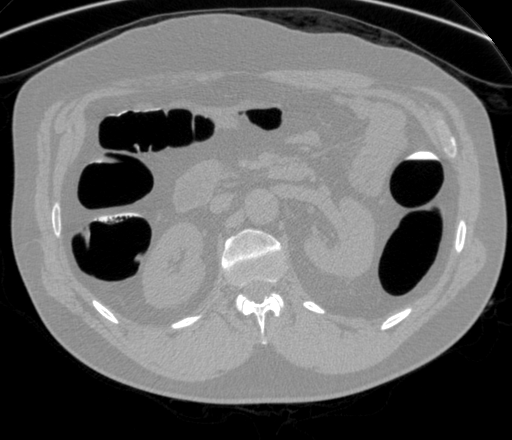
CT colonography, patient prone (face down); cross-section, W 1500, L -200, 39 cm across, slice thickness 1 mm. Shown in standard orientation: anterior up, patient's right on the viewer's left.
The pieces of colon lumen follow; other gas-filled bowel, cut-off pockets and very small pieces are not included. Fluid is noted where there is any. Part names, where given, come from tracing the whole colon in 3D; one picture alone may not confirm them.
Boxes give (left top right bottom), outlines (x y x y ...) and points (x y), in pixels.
Level: about 11 cm above the top of the iliac crests. The open lumen of the colon shows in 5 places.
Colon, on the patient's right, at (72 218 150 280): 3.5 cm wide, gas, with bright residue at its wall. Colon, on the patient's right, at (78 154 152 208): 3.3 cm wide. Colon, on the patient's right, at (99 110 212 151): 2.5 cm wide. Colon, on the patient's left, at (379 211 441 294): 3.7 cm wide. Colon, on the patient's left, at (391 161 442 206): 3.3 cm wide, gas-filled; some tagged residue lies along the wall.